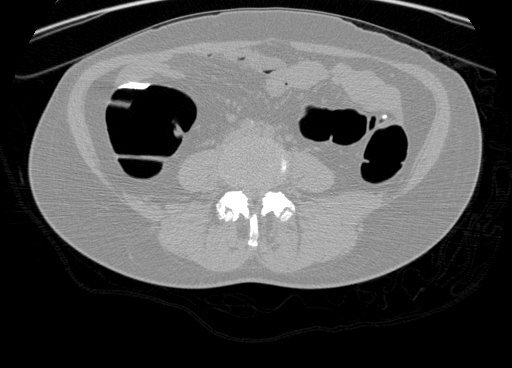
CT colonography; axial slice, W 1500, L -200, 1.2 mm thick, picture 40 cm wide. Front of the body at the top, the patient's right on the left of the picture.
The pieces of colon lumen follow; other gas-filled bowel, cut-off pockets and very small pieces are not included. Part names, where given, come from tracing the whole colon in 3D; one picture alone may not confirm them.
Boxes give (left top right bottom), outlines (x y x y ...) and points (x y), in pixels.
The fluid lies against the anterior wall of the bowel, so the patient is prone (lying on the front).
Level: about 1 cm above the top of the iliac crests. The open lumen of the colon shows in 4 places.
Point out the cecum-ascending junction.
On the patient's right, (106 83 195 155), 4.1 cm wide, fluid fills about 5%, tagged bright, near 1500 HU, up to 6 mm deep, fluid at (119 83 149 90); ascending colon near the cecum, on the patient's right, (119 159 161 177), 1.4 cm wide, gas-filled, no fluid.
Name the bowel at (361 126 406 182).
Descending colon near the sigmoid colon, 3.0 cm wide, filled with gas.
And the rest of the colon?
Junction of the sigmoid and descending colon, on the patient's left, (300 108 365 144), 2.6 cm wide, filled with gas.